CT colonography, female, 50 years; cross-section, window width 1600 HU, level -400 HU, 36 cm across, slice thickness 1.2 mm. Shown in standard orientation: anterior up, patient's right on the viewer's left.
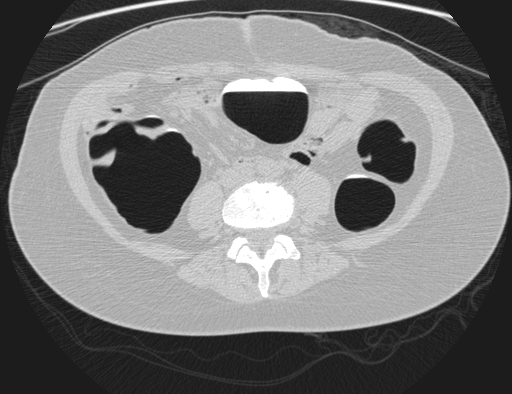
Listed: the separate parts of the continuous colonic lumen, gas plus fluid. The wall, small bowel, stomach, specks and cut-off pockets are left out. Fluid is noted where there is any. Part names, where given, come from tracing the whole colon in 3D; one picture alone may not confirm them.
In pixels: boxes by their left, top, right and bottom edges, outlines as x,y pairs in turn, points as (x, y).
Position: prone (face down), as the fluid layers on the anterior side.
Level: about 2 cm above the top of the iliac crests. Colon lumen: 5 pieces.
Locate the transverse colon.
Near the midline, (l=223, t=77, r=307, b=143), 4.3 cm wide, about 25% fluid, tagged bright, near 930 HU, up to 13 mm deep, fluid at (l=223, t=77, r=305, b=94); on the patient's left, (l=358, t=121, r=414, b=181), 2.7 cm wide.
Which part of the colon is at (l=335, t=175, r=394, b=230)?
Descending colon, 3.5 cm wide.
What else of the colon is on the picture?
Cecum near the ascending colon, on the patient's right, (l=90, t=123, r=200, b=232), 5.6 cm wide, almost all gas.
Cecum, on the patient's right, (l=137, t=115, r=161, b=126), 0.7 cm wide.